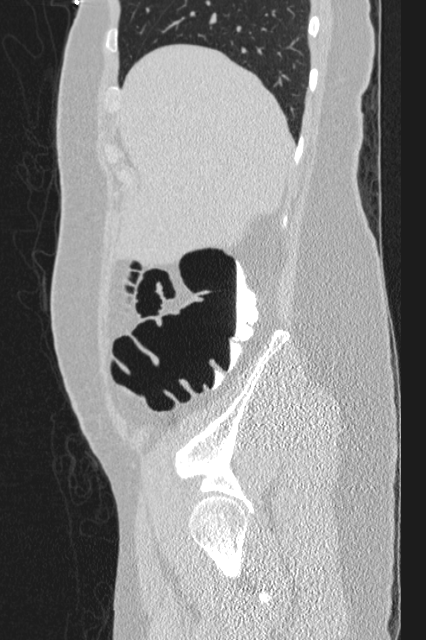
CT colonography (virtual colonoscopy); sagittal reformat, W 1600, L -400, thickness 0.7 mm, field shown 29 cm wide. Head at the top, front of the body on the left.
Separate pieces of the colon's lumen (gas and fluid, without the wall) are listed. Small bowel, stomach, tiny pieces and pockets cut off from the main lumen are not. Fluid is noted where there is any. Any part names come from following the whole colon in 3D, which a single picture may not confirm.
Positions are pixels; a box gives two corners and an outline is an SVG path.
Patient supine (lying on the back): fluid settles along the posterior wall.
The plane lies 9 cm right of the midline. Colon lumen: one piece.
| Part | Place | Width | Content |
| --- | --- | --- | --- |
| stretch from the ascending colon to the cecum | outline M209 248L238 261L255 297L252 334L237 342L231 368L208 360L222 375L219 384L209 387L204 381L198 392L179 378L189 398L181 402L163 388L174 403L167 410L153 409L144 394L114 379L113 362L131 374L114 354V342L129 337L158 367L159 357L132 332L146 321L160 328L162 317L205 299L200 296L212 291L191 290L180 262Z | 3.9 cm | fluid fills about 15%, tagged bright, near 1060 HU, fluid at x1=228 y1=260 x2=257 y2=367 and x1=211 y1=370 x2=222 y2=387 |